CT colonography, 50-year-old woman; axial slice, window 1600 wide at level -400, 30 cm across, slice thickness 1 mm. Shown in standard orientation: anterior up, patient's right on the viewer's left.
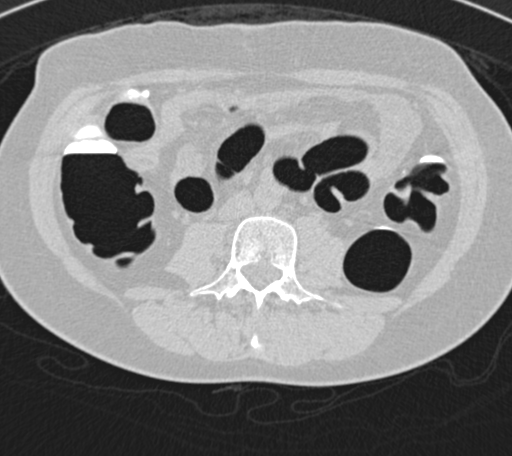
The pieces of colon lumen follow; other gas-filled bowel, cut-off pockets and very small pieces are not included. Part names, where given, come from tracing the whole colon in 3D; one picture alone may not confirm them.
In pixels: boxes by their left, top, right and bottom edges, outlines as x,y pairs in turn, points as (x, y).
The fluid lies against the anterior wall of the bowel, so the patient is prone (lying on the front).
Height: about 4 cm above the top of the iliac crests. Colon lumen: 5 pieces.
| Part | Side | Place | Width | Content |
| --- | --- | --- | --- | --- |
| ascending colon near the cecum | on the patient's right | (l=61, t=126, r=153, b=257) | 4.2 cm | about 10% fluid, contrast-tagged, about 1040 HU, up to 17 mm deep, fluid at (l=65, t=126, r=115, b=154) |
| transverse colon | on the patient's right | (l=105, t=91, r=154, b=140) | 2.3 cm | 15% of it is fluid, tagged bright, near 340 HU, up to 8 mm deep, fluid at (l=120, t=91, r=144, b=104) |
| descending colon | on the patient's left | (l=344, t=230, r=410, b=291) | 3.5 cm | gas-filled, no fluid |
| transverse colon | on the patient's left | outline (413,190,419,192,434,206,435,218,433,225,429,229,422,228,416,220,409,216,401,221,394,220,385,210,384,202,388,194,392,194,406,206) | 1.4 cm | filled with gas |
| transverse colon | on the patient's left | outline (427,156,437,156,444,161,444,168,436,172,447,184,447,189,441,193,436,193,419,186,413,187,409,181,400,187,396,187,396,184,399,181,419,172,421,170,418,167,418,162) | 1.3 cm | about 20% fluid, tagged bright, near 720 HU, up to 8 mm deep, fluid at (l=418, t=156, r=444, b=169) |